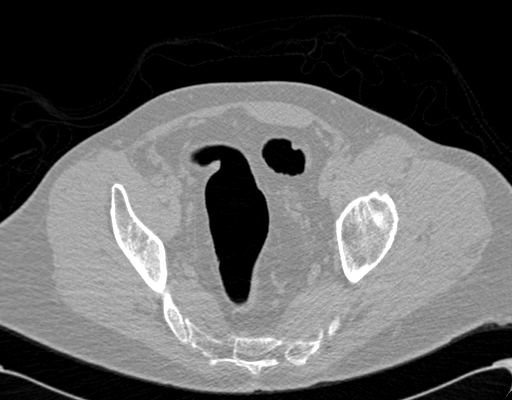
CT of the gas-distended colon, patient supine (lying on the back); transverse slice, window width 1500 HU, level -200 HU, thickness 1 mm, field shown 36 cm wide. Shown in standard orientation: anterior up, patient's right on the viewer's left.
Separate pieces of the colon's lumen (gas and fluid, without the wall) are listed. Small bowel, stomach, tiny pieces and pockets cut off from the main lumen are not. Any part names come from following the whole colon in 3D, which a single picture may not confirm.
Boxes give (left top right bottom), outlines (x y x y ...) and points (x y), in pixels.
Level: about 11 cm below the iliac crests. The open lumen of the colon shows in 2 places.
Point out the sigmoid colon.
Sigmoid colon near the rectum, near the midline, outline (217 146 236 150 246 160 264 198 268 217 265 238 251 268 247 296 237 302 229 296 222 279 206 206 207 183 220 169 221 160 202 164 194 159 204 148), 4.2 cm wide, filled with gas; near the midline, (263 139 304 174), 2.0 cm wide, gas only.